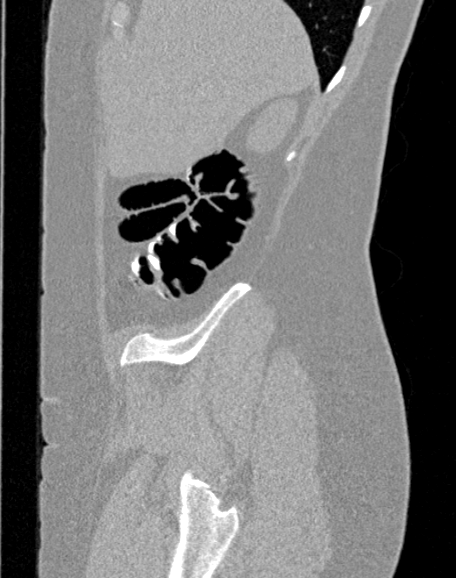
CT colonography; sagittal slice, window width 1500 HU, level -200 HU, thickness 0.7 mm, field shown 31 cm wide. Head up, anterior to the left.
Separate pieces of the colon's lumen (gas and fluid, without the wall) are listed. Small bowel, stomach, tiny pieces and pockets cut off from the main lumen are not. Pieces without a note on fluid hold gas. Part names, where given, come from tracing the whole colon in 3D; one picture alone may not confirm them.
Pixels: a box is [left, top, right, bottom], an outline [x, y, x, y, ...], a point [x, y].
The fluid lies against the anterior wall of the bowel, so the patient is prone.
The plane lies 11 cm right of the midline. The open lumen of the colon shows in 2 places.
1. Ascending colon: outline [136, 257, 145, 258, 147, 268, 152, 274, 151, 283, 146, 283, 141, 277, 140, 273, 134, 273, 131, 271, 131, 264]; 1.0 cm wide; fluid fills about 35%, tagged bright, near 790 HU, up to 8 mm deep, fluid at [131, 257, 141, 273].
2. Right colic (hepatic) flexure running into the ascending colon: outline [223, 150, 242, 164, 237, 170, 250, 195, 250, 216, 234, 217, 244, 227, 237, 241, 225, 242, 231, 249, 213, 268, 196, 255, 190, 258, 205, 275, 189, 293, 174, 277, 170, 283, 179, 293, 174, 296, 163, 270, 148, 260, 149, 245, 165, 234, 177, 244, 169, 227, 184, 219, 197, 233, 202, 226, 190, 213, 201, 199, 222, 213, 211, 198, 240, 196, 231, 192, 235, 178, 223, 191, 200, 191, 202, 171, 191, 182, 193, 166]; 2.3 cm wide; 5% of it is fluid, contrast-tagged, about 740 HU, fluid at [169, 224, 176, 235] and [148, 236, 163, 270].